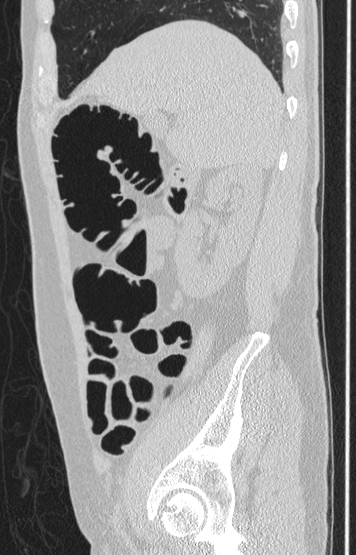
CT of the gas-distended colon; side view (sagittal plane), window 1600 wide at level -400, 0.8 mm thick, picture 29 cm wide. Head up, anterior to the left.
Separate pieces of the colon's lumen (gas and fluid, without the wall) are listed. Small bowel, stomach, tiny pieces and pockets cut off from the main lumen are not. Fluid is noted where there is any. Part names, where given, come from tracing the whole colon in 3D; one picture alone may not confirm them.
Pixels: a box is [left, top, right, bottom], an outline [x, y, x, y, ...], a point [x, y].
Position: supine (lying on the back), as the fluid layers on the back side.
The plane lies 8 cm right of the midline. 2 separate pieces of colon lumen.
| Part | Place | Width | Content |
| --- | --- | --- | --- |
| colonic loop | outline [85, 104, 98, 113, 101, 105, 108, 106, 119, 120, 123, 114, 134, 118, 137, 137, 148, 134, 148, 150, 157, 153, 162, 179, 148, 193, 155, 177, 138, 189, 146, 178, 131, 182, 138, 170, 126, 178, 129, 169, 117, 169, 123, 160, 110, 159, 110, 144, 95, 153, 119, 182, 119, 193, 110, 194, 122, 198, 117, 207, 131, 200, 142, 212, 170, 218, 176, 230, 153, 272, 139, 275, 116, 260, 142, 230, 145, 216, 135, 212, 122, 218, 122, 230, 103, 250, 97, 243, 109, 230, 91, 241, 83, 235, 87, 228, 76, 231, 65, 215, 75, 203, 64, 204, 67, 199, 60, 196, 57, 178, 64, 176, 56, 172, 52, 138, 59, 136, 54, 131, 61, 119] | 3.9 cm | about 10% fluid, not tagged, about 50 HU, up to 34 mm deep, fluid at [136, 208, 176, 272] |
| colonic loop | [73, 264, 155, 332] | 3.7 cm | gas |